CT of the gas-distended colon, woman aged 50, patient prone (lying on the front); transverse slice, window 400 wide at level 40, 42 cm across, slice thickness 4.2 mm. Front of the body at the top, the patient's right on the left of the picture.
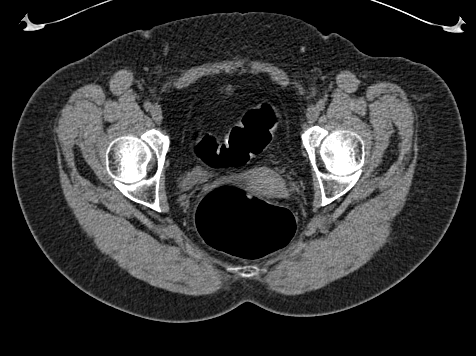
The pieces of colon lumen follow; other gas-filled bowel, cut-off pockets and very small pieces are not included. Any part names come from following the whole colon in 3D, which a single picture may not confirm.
Pixels: a box is [left, top, right, bottom], an outline [x, y, x, y, ...], a point [x, y].
The slice lies about 13 cm below the top of the iliac crests. 2 separate pieces of colon lumen.
1. Rectum near the sigmoid colon, across the midline: [196, 188, 294, 257]; 5.0 cm wide; filled with gas.
2. Sigmoid colon, near the midline: outline [265, 106, 268, 107, 272, 118, 272, 123, 267, 128, 270, 138, 258, 152, 249, 150, 248, 158, 243, 162, 224, 165, 212, 165, 199, 153, 198, 148, 205, 137, 213, 141, 216, 146, 214, 153, 217, 157, 221, 154, 223, 146, 228, 150, 233, 129, 244, 129, 243, 119, 246, 115]; 2.3 cm wide; gas only.
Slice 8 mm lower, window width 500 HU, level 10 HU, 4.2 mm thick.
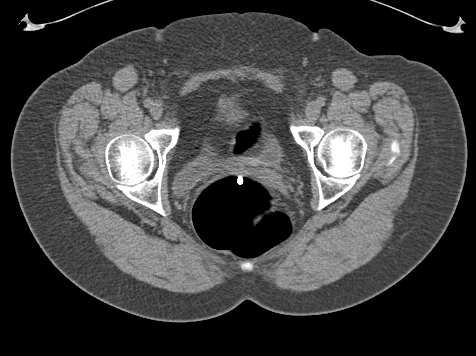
2 separate pieces of colon lumen.
1. Rectum near the sigmoid colon, across the midline: outline [231, 178, 236, 178, 238, 186, 246, 179, 265, 193, 264, 204, 251, 215, 248, 238, 275, 215, 286, 218, 290, 227, 284, 238, 256, 255, 240, 255, 236, 251, 238, 245, 216, 248, 199, 235, 194, 224, 193, 209, 198, 198, 212, 185]; 5.1 cm wide; gas, with bright residue at its wall.
2. Sigmoid colon, near the midline: [238, 132, 254, 147]; 1.0 cm wide; no fluid.
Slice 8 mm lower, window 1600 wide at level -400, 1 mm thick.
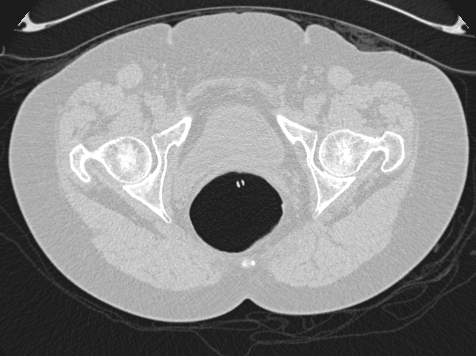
The open lumen of the colon shows in one place.
1. Rectum, near the midline: [190, 172, 281, 251]; 6.5 cm wide; gas-filled, no fluid.